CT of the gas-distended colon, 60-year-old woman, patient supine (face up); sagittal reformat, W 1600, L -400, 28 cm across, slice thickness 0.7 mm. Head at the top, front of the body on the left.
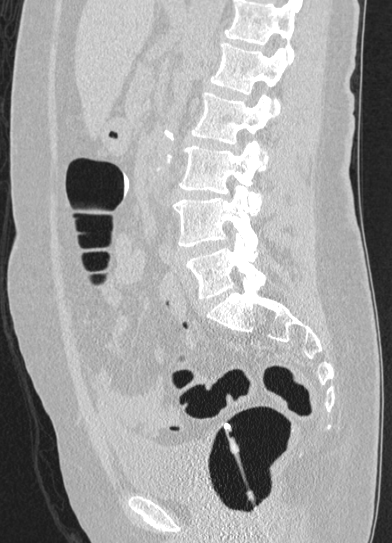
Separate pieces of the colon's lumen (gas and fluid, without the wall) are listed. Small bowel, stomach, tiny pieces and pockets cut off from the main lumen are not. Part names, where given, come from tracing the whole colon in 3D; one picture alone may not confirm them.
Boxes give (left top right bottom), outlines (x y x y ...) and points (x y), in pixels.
The plane lies 1 cm left of the midline. 8 separate pieces of colon lumen.
| Part | Place | Width | Content |
| --- | --- | --- | --- |
| transverse colon | (66 158 128 210) | 3.2 cm | about 5% fluid, tagged (840 HU), up to 4 mm deep, fluid at (123 176 128 193) |
| transverse colon | (74 214 111 247) | 1.8 cm | gas-filled, no fluid |
| transverse colon | (83 252 108 270) | 1.2 cm | gas-filled, no fluid |
| sigmoid colon | (173 370 192 387) | 1.0 cm | gas only |
| sigmoid colon | outline (233 370 241 371 248 381 245 394 240 394 235 399 227 392 224 397 225 405 210 417 194 417 186 411 189 404 185 400 181 403 180 397 187 390 203 385 208 392 218 379) | 1.9 cm | gas-filled, no fluid |
| rectum | outline (221 428 227 439 228 449 233 455 242 481 247 488 244 493 246 502 249 501 252 504 252 509 235 509 227 506 215 490 209 464 213 445) | 2.0 cm | gas-filled; some tagged residue lies along the wall |
| rectum | outline (259 406 276 411 288 421 297 423 299 435 289 436 285 450 269 464 269 492 257 504 257 497 249 487 241 461 240 444 230 435 233 425 228 421 240 412) | 3.5 cm | fluid fills about 5%, not tagged, about 60 HU, up to 8 mm deep, fluid at (289 420 299 436) |
| upper rectum or lowest sigmoid colon | outline (272 367 288 370 291 373 291 378 294 383 306 389 310 408 307 415 300 415 290 409 288 402 281 395 267 388 264 383 264 373 268 368) | 1.8 cm | gas only |